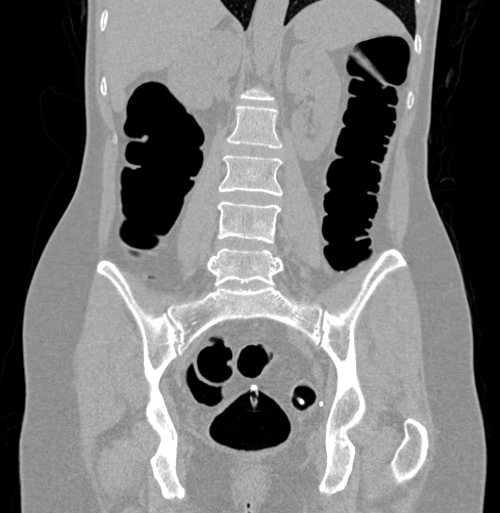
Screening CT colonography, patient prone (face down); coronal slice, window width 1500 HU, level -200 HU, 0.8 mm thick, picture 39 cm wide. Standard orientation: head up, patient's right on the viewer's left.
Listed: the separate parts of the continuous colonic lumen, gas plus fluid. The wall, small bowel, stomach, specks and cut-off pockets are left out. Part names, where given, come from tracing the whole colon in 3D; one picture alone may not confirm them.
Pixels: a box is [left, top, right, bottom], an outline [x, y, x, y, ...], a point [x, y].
7 separate pieces of colon lumen.
| Part | Side | Place | Width | Content |
| --- | --- | --- | --- | --- |
| right colic (hepatic) flexure running into the ascending colon | on the patient's right | [120, 82, 203, 248] | 4.8 cm | gas-filled, no fluid |
| sigmoid colon near the rectum | - | [197, 338, 231, 381] | 2.1 cm | no fluid |
| rectum | near the midline | [210, 391, 289, 450] | 3.2 cm | gas only |
| sigmoid colon | near the midline | [238, 345, 267, 377] | 2.1 cm | no fluid |
| sigmoid colon | on the patient's left | outline [300, 386, 307, 387, 312, 390, 315, 396, 313, 401, 303, 409, 299, 409, 296, 407, 293, 402, 294, 396, 300, 405, 303, 405, 306, 402, 304, 398, 296, 395, 295, 393, 295, 389] | 0.9 cm | no fluid |
| descending colon near the left colic (splenic) flexure | on the patient's left | outline [350, 57, 382, 89, 392, 87, 397, 99, 386, 104, 395, 119, 392, 133, 383, 136, 388, 139, 383, 158, 370, 161, 380, 177, 376, 192, 366, 194, 375, 197, 377, 207, 367, 218, 367, 235, 354, 238, 369, 239, 370, 253, 335, 269, 325, 256, 329, 242, 322, 230, 331, 189, 327, 173, 343, 158, 336, 153, 337, 141, 348, 101, 357, 96, 349, 91, 350, 82, 365, 80, 348, 72] | 3.6 cm | gas-filled, no fluid |
| left colic (splenic) flexure | on the patient's left | [358, 36, 408, 84] | 2.9 cm | gas-filled, no fluid |